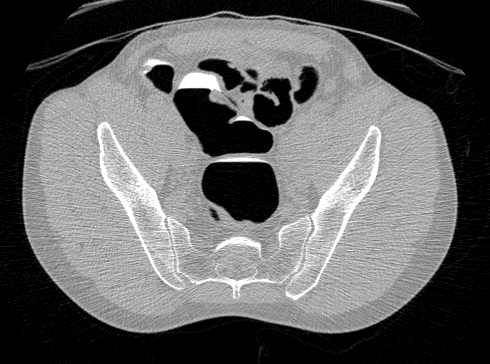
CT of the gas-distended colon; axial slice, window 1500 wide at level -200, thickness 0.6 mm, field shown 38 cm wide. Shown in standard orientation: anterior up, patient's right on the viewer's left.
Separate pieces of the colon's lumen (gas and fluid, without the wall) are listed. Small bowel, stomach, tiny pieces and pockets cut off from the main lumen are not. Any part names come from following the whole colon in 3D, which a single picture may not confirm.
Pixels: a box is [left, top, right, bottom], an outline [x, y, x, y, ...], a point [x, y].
Patient prone (face down): fluid settles along the front wall.
Height: about 9 cm below the iliac crests. Colon lumen: 2 pieces.
1. Colonic loop, on the patient's right: outline [193, 72, 213, 77, 207, 98, 235, 113, 227, 120, 228, 124, 251, 122, 271, 135, 272, 142, 267, 151, 219, 155, 204, 151, 199, 137, 186, 123, 174, 101, 182, 80]; 2.8 cm wide; about 10% fluid, tagged (860 HU), up to 14 mm deep, fluid at [179, 72, 213, 89].
2. Colonic loop, near the midline: [202, 157, 278, 221]; 4.7 cm wide; fluid fills about 5%, tagged bright, near 580 HU, up to 5 mm deep, fluid at [221, 157, 265, 163].